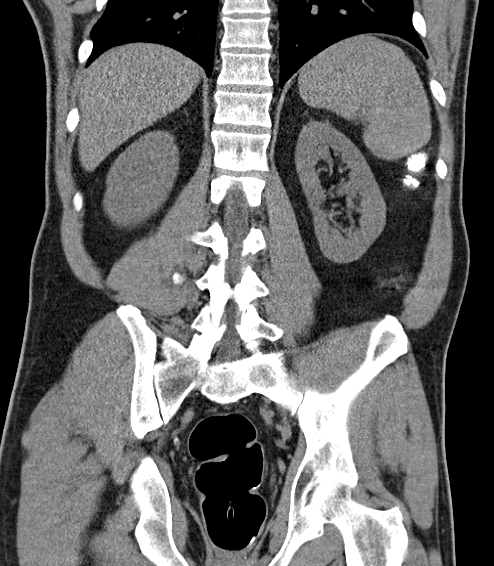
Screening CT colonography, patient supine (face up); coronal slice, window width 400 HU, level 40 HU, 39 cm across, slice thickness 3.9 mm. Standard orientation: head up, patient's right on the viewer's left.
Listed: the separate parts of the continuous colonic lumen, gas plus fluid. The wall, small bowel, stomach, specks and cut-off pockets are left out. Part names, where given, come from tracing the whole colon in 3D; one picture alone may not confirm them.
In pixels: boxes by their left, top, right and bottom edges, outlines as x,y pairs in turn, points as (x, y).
Colon lumen: 3 pieces.
Rectum at (l=190, t=416, r=254, b=459): 2.8 cm wide, no fluid. Rectum, near the midline, at outline (255,445,259,446,261,456,259,480,245,493,261,499,264,514,256,532,244,546,221,547,209,532,203,507,208,493,199,487,197,475,203,466,224,463) (less an island that is not lumen, at outline (229,493,234,494,233,497,235,502,235,519,231,530,227,527,224,517,226,507,225,502,227,498,226,496)): 2.7 cm wide, gas, with bright residue at its wall. Descending colon, on the patient's left, at (l=409, t=157, r=422, b=168): 0.9 cm wide, fluid-filled, almost no gas, contrast-tagged, about 820 HU.